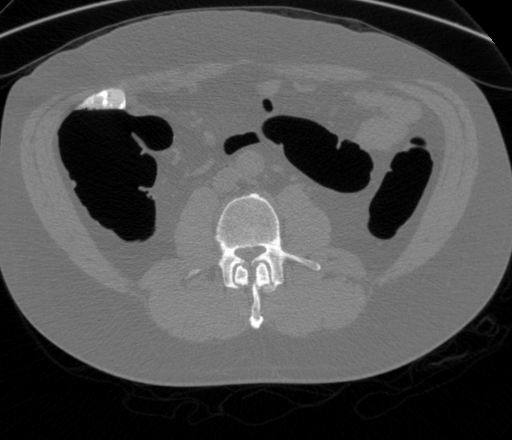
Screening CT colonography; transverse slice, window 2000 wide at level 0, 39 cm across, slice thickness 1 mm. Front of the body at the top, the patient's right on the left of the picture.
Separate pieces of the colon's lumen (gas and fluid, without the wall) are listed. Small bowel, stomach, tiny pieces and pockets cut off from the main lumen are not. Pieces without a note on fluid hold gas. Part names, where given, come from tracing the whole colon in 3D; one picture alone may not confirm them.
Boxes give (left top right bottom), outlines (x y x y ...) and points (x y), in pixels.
Position: prone (face down), as the fluid layers on the anterior side.
Level: about 4 cm above the top of the iliac crests. 3 separate pieces of colon lumen.
1. Colon, on the patient's right: outline (109 87 124 92 126 114 160 118 172 133 168 146 153 149 130 132 141 149 139 155 146 154 155 163 152 184 137 186 154 207 151 233 143 239 124 239 91 215 75 190 77 182 71 178 60 151 59 130 66 118 84 99); 5.5 cm wide; fluid fills about 10%, tagged (500 HU), up to 19 mm deep, fluid at (76 87 125 111).
2. Colon, on the patient's left: outline (282 116 307 120 324 128 336 137 337 150 344 141 357 145 368 155 372 166 366 184 354 191 341 191 316 181 296 166 286 155 284 144 275 142 263 130 269 119); 3.6 cm wide.
3. Colon, on the patient's left: outline (416 148 428 153 431 161 421 194 409 216 391 236 377 236 369 228 371 203 387 173 393 171 391 165 396 155); 3.0 cm wide.